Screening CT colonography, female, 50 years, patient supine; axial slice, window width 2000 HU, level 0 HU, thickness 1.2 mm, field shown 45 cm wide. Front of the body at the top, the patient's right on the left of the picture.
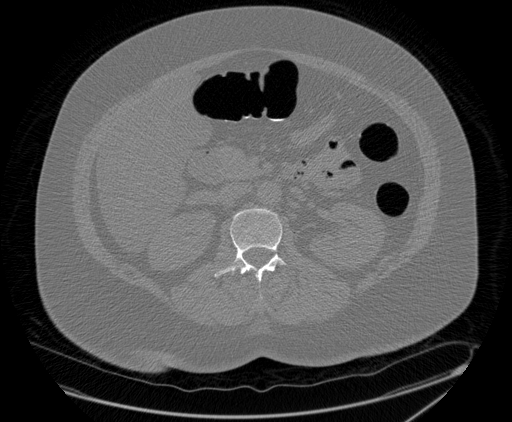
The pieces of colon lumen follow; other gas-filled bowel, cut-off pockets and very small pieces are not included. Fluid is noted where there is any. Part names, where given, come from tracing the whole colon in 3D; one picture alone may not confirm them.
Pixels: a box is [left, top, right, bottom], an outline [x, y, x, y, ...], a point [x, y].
Level: about 8 cm above the top of the iliac crests. 3 separate pieces of colon lumen.
1. Transverse colon, across the midline: [194, 61, 297, 120]; 3.7 cm wide; gas-filled; some tagged residue lies along the wall.
2. Transverse colon near the left colic (splenic) flexure, on the patient's left: [360, 124, 397, 161]; 3.0 cm wide.
3. Descending colon, on the patient's left: [377, 183, 408, 215]; 2.5 cm wide.